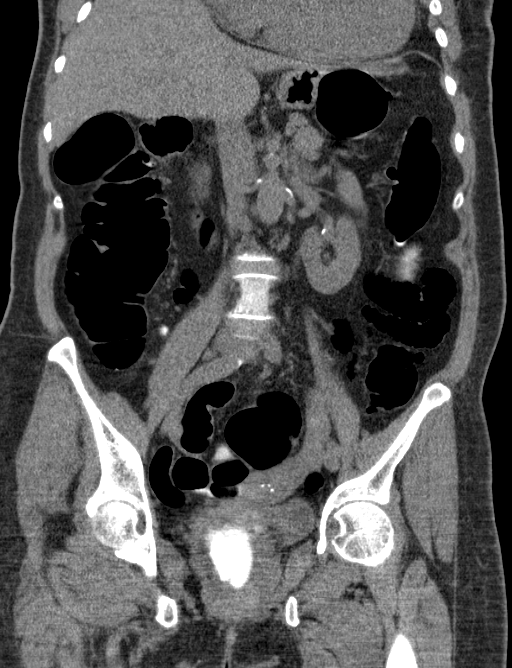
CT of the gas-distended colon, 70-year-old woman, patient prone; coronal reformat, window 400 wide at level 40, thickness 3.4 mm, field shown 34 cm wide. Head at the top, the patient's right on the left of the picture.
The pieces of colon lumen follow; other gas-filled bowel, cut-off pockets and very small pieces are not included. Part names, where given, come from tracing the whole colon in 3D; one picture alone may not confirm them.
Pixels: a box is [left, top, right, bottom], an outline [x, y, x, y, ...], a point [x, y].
9 separate pieces of colon lumen.
1. Right colic (hepatic) flexure, on the patient's right: outline [102, 115, 112, 115, 125, 122, 131, 134, 131, 146, 93, 176, 74, 182, 66, 181, 56, 170, 57, 153, 87, 122]; 3.1 cm wide; no fluid.
2. Ascending colon near the right colic (hepatic) flexure, on the patient's right: [68, 179, 167, 340]; 3.7 cm wide; no fluid.
3. Ascending colon, on the patient's right: [97, 341, 141, 364]; 1.4 cm wide; no fluid.
4. Right colic (hepatic) flexure running into the ascending colon, on the patient's right: outline [133, 155, 138, 155, 139, 158, 137, 163, 145, 168, 141, 175, 119, 179, 109, 178, 127, 159, 132, 157]; 1.2 cm wide; gas-filled, no fluid.
5. Rectum: [210, 523, 237, 542]; 1.0 cm wide; filled with fluid, tagged bright, near 260 HU.
6. Sigmoid colon, near the midline: outline [272, 395, 284, 396, 293, 403, 299, 424, 297, 430, 287, 428, 284, 437, 286, 447, 281, 456, 273, 463, 260, 466, 234, 449, 228, 442, 226, 431, 234, 416, 259, 409, 263, 406, 261, 401, 264, 397]; 3.5 cm wide; filled with gas.
7. Left colic (splenic) flexure, on the patient's left: [318, 74, 385, 132]; 3.9 cm wide; gas-filled, no fluid.
8. Sigmoid-descending junction, on the patient's left: [368, 349, 415, 406]; 2.1 cm wide; gas only.
9. Transverse colon near the left colic (splenic) flexure, on the patient's left: outline [419, 120, 428, 123, 424, 143, 430, 145, 436, 155, 437, 188, 429, 213, 420, 226, 409, 230, 404, 239, 398, 240, 395, 229, 387, 222, 387, 209, 393, 201, 394, 187, 400, 185, 401, 180, 397, 176, 389, 176, 388, 172, 401, 169, 408, 136]; 2.6 cm wide; gas-filled, no fluid.